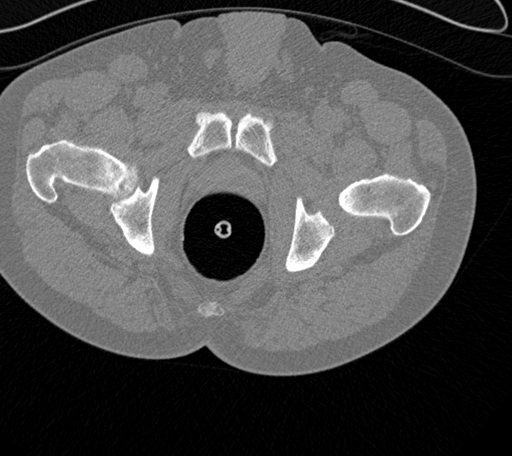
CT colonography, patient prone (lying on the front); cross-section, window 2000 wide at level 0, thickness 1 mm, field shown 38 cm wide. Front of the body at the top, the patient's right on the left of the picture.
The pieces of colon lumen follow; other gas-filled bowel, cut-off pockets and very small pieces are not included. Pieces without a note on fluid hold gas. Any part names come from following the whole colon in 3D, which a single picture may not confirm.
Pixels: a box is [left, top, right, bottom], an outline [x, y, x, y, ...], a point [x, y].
The slice lies about 17 cm below the top of the iliac crests. The open lumen of the colon shows in one place.
1. Rectum: [184, 194, 264, 279] (less an island that is not lumen, at outline [221, 219, 228, 220, 232, 225, 232, 233, 226, 239, 220, 239, 213, 232, 213, 226]); 3.1 cm wide; gas-filled; some tagged residue lies along the wall.